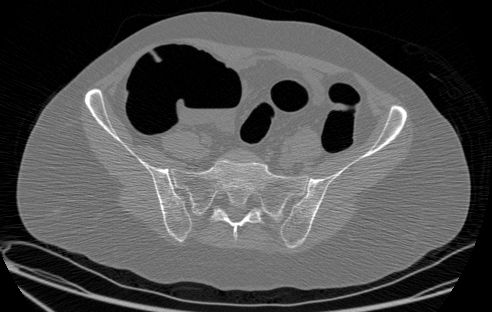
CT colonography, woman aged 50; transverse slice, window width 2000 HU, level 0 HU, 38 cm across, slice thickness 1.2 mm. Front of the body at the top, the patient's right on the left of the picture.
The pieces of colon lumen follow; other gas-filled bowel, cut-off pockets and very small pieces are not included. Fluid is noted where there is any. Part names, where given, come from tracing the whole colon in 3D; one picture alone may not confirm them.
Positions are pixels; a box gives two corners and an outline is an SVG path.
The fluid lies against the back wall of the bowel, so the patient is supine (face up).
The slice lies about 4 cm below the top of the iliac crests. The open lumen of the colon shows in 5 places.
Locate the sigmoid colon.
Near the midline, outline M262 103H266L270 106L273 112V114L269 117L270 123L268 128L258 141H245L241 137V128L253 110Z, 1.8 cm wide; on the patient's left, x1=271 y1=81 x2=307 y2=111, 2.3 cm wide.
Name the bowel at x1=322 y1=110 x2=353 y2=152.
Junction of the sigmoid and descending colon, 2.3 cm wide.
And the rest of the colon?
Cecum near the ascending colon, on the patient's right, x1=126 y1=44 x2=240 y2=134, 4.4 cm wide, about 10% fluid, untagged (30 HU), up to 18 mm deep, fluid at x1=190 y1=106 x2=235 y2=128.
Junction of the sigmoid and descending colon, on the patient's left, x1=329 y1=83 x2=359 y2=105, 1.4 cm wide.